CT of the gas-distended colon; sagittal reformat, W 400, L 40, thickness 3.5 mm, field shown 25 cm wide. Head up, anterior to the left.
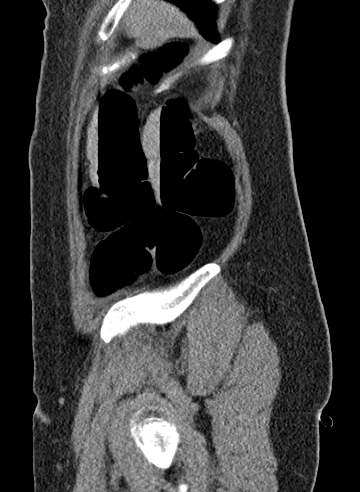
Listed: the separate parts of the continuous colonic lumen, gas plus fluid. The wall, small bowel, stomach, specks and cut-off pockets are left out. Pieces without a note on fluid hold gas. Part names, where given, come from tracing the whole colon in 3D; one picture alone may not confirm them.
Boxes give (left top right bottom), outlines (x y x y ...) and points (x y), in pixels.
Position: prone (face down), as the fluid layers on the front side.
The plane lies 11 cm left of the midline. The open lumen of the colon shows in 5 places.
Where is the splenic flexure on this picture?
(142 57 158 80), 1.1 cm wide; (161 44 181 66), 1.2 cm wide.
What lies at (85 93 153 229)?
Transverse colon, 3.6 cm wide, about 10% fluid, untagged (90 HU), up to 10 mm deep, fluid at (87 103 100 183).
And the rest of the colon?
Descending colon near the sigmoid colon, outline (152 211 184 215 195 224 200 238 191 258 179 268 164 270 158 265 158 246 145 244 143 250 150 257 149 267 142 272 134 269 128 283 100 292 91 273 97 246), 3.0 cm wide.
Descending colon, outline (159 108 184 116 190 126 193 145 176 153 180 156 193 151 196 160 182 174 182 181 198 170 203 159 223 164 230 173 231 205 224 213 190 213 162 202 161 183 156 181 162 156 154 149 142 148 140 141 149 114), 3.3 cm wide, about 15% fluid, not tagged, about 90 HU, up to 17 mm deep, fluid at (140 108 163 153) and (157 163 161 171).